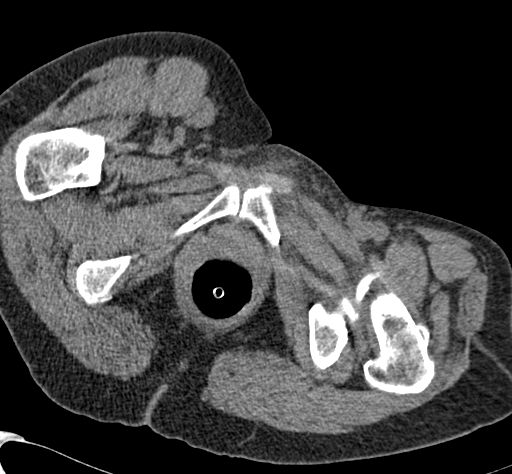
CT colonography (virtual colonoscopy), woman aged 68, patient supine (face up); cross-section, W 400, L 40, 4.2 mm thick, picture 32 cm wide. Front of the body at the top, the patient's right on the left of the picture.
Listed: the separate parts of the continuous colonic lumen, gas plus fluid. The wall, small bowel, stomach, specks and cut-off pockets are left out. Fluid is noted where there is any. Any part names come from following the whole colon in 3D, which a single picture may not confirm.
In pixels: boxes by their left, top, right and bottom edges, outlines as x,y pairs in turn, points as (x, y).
Level: about 18 cm below the iliac crests. Colon lumen: one piece.
1. Rectum: (l=194, t=263, r=249, b=315); 3.2 cm wide.